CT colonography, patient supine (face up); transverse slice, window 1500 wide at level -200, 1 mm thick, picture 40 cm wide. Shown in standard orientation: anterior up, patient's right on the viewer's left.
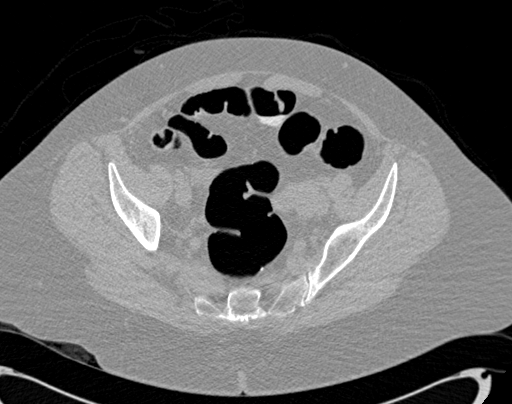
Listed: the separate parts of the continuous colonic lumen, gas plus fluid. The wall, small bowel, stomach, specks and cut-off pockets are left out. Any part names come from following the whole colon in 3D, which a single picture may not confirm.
In pixels: boxes by their left, top, right and bottom edges, outlines as x,y pairs in turn, points as (x, y).
The slice lies about 9 cm below the iliac crests. The open lumen of the colon shows in 3 places.
| Part | Side | Place | Width | Content |
| --- | --- | --- | --- | --- |
| sigmoid colon near the rectum | near the midline | (l=206, t=161, r=286, b=275) | 3.4 cm | gas-filled, no fluid |
| sigmoid colon | on the patient's left | (l=279, t=112, r=319, b=154) | 2.5 cm | gas only |
| sigmoid colon | on the patient's left | (l=321, t=126, r=363, b=167) | 2.6 cm | gas only |
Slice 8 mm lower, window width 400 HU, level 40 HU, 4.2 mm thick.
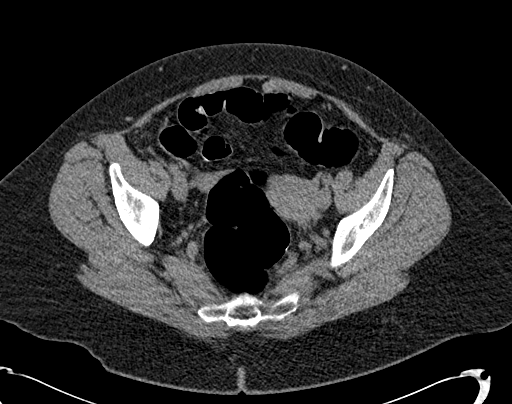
2 separate pieces of colon lumen.
| Part | Side | Place | Width | Content |
| --- | --- | --- | --- | --- |
| upper rectum or lowest sigmoid colon | near the midline | (l=205, t=172, r=288, b=290) | 4.1 cm | no fluid |
| sigmoid colon | on the patient's left | outline (302,113,313,114,318,119,319,130,315,140,317,145,323,142,325,131,337,129,350,133,354,139,354,150,350,157,342,163,332,163,329,166,322,162,314,163,301,155,287,139,286,130,291,120) | 2.4 cm | gas-filled, no fluid |
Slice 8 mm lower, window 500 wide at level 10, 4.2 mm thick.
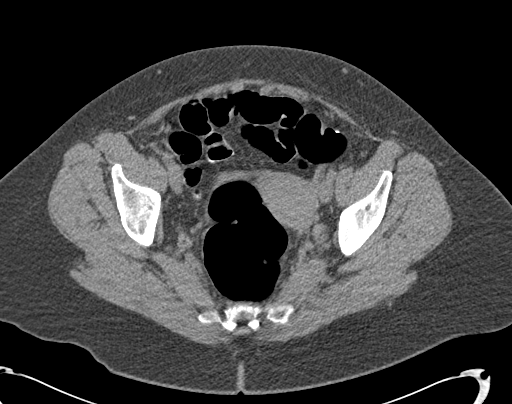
The open lumen of the colon shows in 2 places.
| Part | Side | Place | Width | Content |
| --- | --- | --- | --- | --- |
| upper rectum or lowest sigmoid colon | near the midline | (l=204, t=184, r=286, b=298) | 4.5 cm | gas only |
| sigmoid colon | on the patient's left | outline (309,115,318,121,318,135,320,137,325,135,327,129,341,136,343,146,332,158,314,161,299,150,296,138,297,128,300,122) | 1.9 cm | filled with gas |